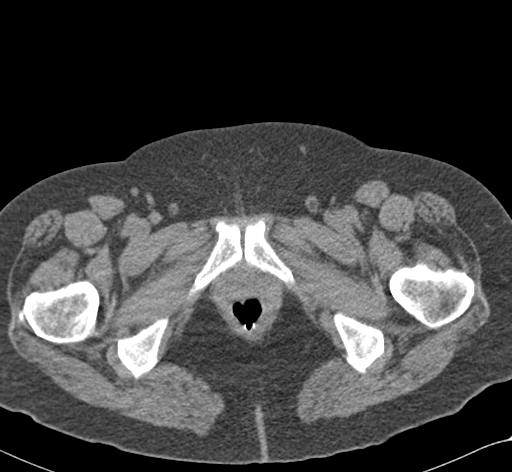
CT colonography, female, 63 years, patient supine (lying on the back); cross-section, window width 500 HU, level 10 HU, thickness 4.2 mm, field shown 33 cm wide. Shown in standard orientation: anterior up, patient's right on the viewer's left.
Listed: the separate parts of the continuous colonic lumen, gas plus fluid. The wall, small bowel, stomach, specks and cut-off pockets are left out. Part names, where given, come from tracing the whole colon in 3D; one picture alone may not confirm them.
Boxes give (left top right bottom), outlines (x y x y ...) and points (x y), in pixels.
Level: about 18 cm below the top of the iliac crests. Colon lumen: one piece.
| Part | Side | Place | Width | Content |
| --- | --- | --- | --- | --- |
| rectum | near the midline | (234 302 259 322) | 1.0 cm | no fluid |
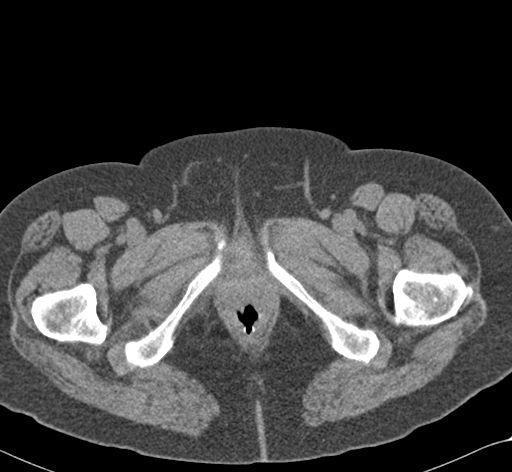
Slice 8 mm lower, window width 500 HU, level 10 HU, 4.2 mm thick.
One piece of colon lumen.
| Part | Side | Place | Width | Content |
| --- | --- | --- | --- | --- |
| rectum | near the midline | (240 308 256 323) | 0.7 cm | gas-filled, no fluid |